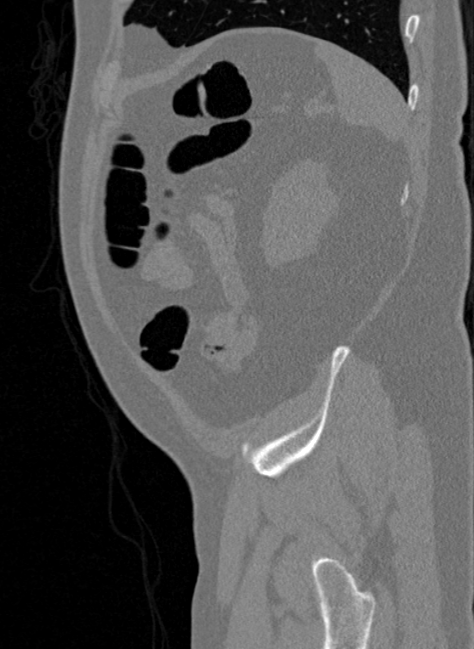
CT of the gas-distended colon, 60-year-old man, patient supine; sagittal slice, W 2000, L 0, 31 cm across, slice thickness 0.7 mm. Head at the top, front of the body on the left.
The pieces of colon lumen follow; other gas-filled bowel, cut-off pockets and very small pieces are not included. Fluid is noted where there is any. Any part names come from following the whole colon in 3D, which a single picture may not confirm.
Boxes give (left top right bottom), outlines (x y x y ...) and points (x y), in pixels.
The plane lies 10 cm left of the midline. 6 separate pieces of colon lumen.
1. Loop of colon: (105 168 148 247); 2.5 cm wide.
2. Loop of colon: (110 247 136 266); 1.1 cm wide.
3. Loop of colon: (112 145 143 168); 1.4 cm wide.
4. Loop of colon: (140 306 187 370); 2.3 cm wide.
5. Loop of colon: outline (238 120 245 120 249 124 249 135 233 151 213 157 209 161 194 164 183 172 174 172 171 169 168 161 170 153 179 142 192 136 207 136 213 126); 1.9 cm wide.
6. Loop of colon: outline (219 62 232 64 245 81 250 97 246 110 228 117 213 116 206 107 208 96 205 85 199 79 196 93 201 114 198 112 194 116 187 116 177 113 173 106 176 92 189 81 206 74); 2.6 cm wide.